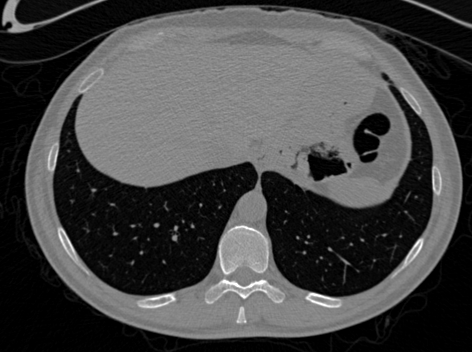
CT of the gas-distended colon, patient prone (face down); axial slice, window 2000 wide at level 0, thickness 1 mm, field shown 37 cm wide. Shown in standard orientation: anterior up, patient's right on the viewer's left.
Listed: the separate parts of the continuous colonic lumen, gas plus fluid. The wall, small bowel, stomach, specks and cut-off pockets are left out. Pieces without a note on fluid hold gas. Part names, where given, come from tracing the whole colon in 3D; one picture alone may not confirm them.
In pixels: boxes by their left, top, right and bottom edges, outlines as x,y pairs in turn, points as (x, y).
Level: about 20 cm above the iliac crests. Colon lumen: 2 pieces.
Loop of colon, on the patient's left, at outline (373,114,383,115,387,119,389,126,386,132,382,134,377,134,366,127,364,128,363,132,376,137,378,139,378,144,376,148,365,150,359,154,354,145,355,131,365,118): 1.5 cm wide. Loop of colon, on the patient's left, at (l=360, t=153, r=376, b=161): 0.6 cm wide.